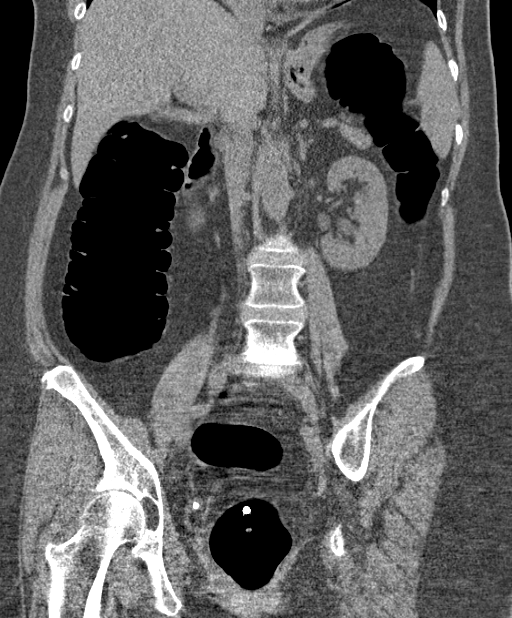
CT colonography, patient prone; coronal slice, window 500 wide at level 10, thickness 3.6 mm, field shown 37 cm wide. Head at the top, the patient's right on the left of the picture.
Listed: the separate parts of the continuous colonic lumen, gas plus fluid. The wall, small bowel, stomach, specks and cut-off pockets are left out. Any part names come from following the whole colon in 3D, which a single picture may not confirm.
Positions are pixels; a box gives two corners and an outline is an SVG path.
4 separate pieces of colon lumen.
Colonic loop, on the patient's right, at x1=64 y1=124 x2=186 y2=360: 5.8 cm wide, filled with gas. Colonic loop, near the midline, at x1=193 y1=426 x2=279 y2=467: 2.9 cm wide, filled with gas. Rectum, near the midline, at outline M256 502L273 511L290 539L287 552L266 581L251 587L240 583L232 572L228 573L217 562L211 540L215 527L228 511L245 504L240 515L251 516L249 504Z: 4.5 cm wide, gas-filled; some tagged residue lies along the wall. Colonic loop, on the patient's left, at outline M359 34L374 37L379 50L384 47L390 51L388 61L393 60L401 68L403 84L396 110L402 119L416 125L411 133L423 136L435 159L432 167L436 178L423 208L414 216L404 213L398 194L399 175H407L411 170L395 169L384 151L393 141L378 143L369 124L373 112L342 103L343 97H335L330 89L328 69L338 52L335 50Z: 4.3 cm wide, no fluid.